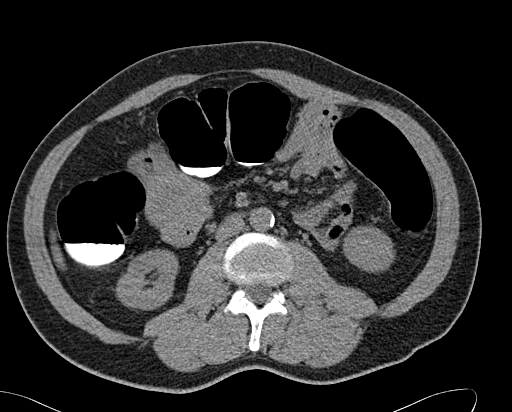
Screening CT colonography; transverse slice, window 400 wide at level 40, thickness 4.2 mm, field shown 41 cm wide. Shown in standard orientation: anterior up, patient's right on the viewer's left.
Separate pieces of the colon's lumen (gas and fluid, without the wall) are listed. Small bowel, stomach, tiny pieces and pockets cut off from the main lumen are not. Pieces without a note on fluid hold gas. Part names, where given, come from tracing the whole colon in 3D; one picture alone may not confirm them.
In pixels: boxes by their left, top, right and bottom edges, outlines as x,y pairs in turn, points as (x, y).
The fluid lies against the posterior wall of the bowel, so the patient is supine.
The slice lies about 5 cm above the top of the iliac crests. Colon lumen: 4 pieces.
| Part | Side | Place | Width | Content |
| --- | --- | --- | --- | --- |
| colonic loop | on the patient's right | (l=58, t=175, r=142, b=263) | 4.2 cm | about 20% fluid, tagged bright, near 640 HU, up to 18 mm deep, fluid at (l=66, t=241, r=120, b=263) |
| colonic loop | on the patient's right | (l=159, t=89, r=225, b=176) | 3.6 cm | about 10% fluid, contrast-tagged, about 750 HU, up to 12 mm deep, fluid at (l=180, t=162, r=220, b=176) |
| colonic loop | near the midline | (l=230, t=84, r=287, b=164) | 4.4 cm | gas |
| colonic loop | on the patient's left | outline (362,111,370,111,394,127,423,168,431,206,427,220,417,228,403,227,396,221,392,202,383,189,350,160,335,140,337,127) | 4.3 cm | gas |